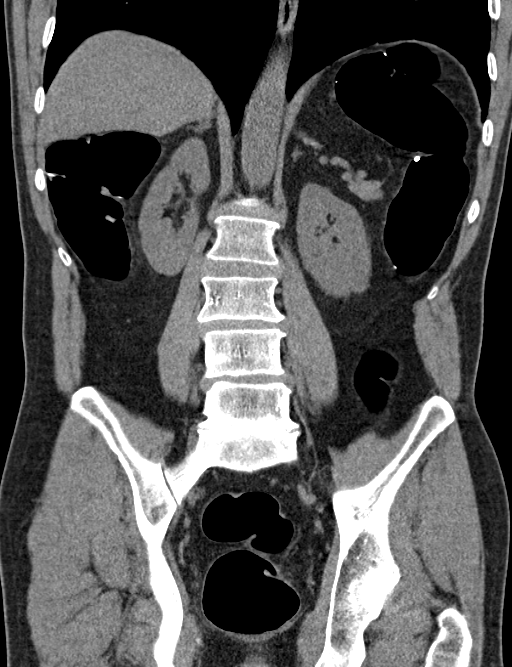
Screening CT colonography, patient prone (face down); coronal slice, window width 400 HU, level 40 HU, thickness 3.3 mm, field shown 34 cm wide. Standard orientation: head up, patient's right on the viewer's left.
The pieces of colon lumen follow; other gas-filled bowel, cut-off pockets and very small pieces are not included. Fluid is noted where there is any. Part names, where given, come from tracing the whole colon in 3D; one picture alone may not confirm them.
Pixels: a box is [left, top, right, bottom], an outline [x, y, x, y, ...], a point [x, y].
Colon lumen: 6 pieces.
| Part | Side | Place | Width |
| --- | --- | --- | --- |
| right colic (hepatic) flexure running into the ascending colon | on the patient's right | outline [114, 134, 148, 136, 158, 147, 156, 157, 129, 195, 124, 191, 113, 193, 107, 185, 98, 186, 97, 193, 111, 199, 121, 210, 120, 215, 102, 214, 112, 226, 120, 221, 125, 234, 124, 252, 128, 259, 118, 277, 91, 270, 66, 237, 50, 196, 49, 182, 68, 177, 64, 172, 47, 169, 48, 149, 58, 143, 82, 140, 89, 146, 95, 137] | 3.6 cm |
| rectum near the sigmoid colon | near the midline | [204, 493, 290, 549] | 2.7 cm |
| rectum | near the midline | [204, 552, 297, 632] | 4.3 cm |
| descending colon near the splenic flexure | on the patient's left | outline [378, 53, 391, 68, 387, 73, 389, 79, 397, 77, 437, 91, 458, 115, 465, 131, 459, 157, 467, 176, 465, 195, 434, 257, 424, 268, 413, 271, 400, 268, 388, 250, 385, 231, 389, 211, 412, 163, 442, 152, 397, 144, 365, 127, 340, 103, 336, 84, 341, 70, 358, 58] | 4.2 cm |
| descending colon near the sigmoid colon | on the patient's left | [357, 355, 392, 401] | 1.4 cm |
| splenic flexure | on the patient's left | [389, 46, 436, 79] | 1.8 cm |